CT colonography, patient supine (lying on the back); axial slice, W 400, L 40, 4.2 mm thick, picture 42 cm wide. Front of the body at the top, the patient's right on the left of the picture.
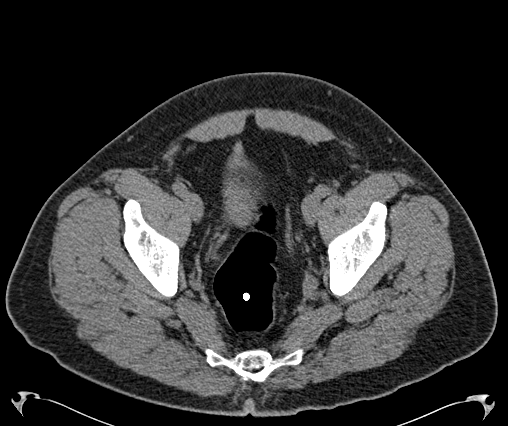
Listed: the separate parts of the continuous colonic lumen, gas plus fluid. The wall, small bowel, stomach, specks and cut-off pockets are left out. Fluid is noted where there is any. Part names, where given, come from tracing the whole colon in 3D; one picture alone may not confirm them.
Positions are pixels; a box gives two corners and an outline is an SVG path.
Level: about 11 cm below the top of the iliac crests. The open lumen of the colon shows in one place.
1. Rectum near the sigmoid colon, near the midline: x1=215 y1=234 x2=273 y2=328; 4.4 cm wide; gas, with bright residue at its wall.